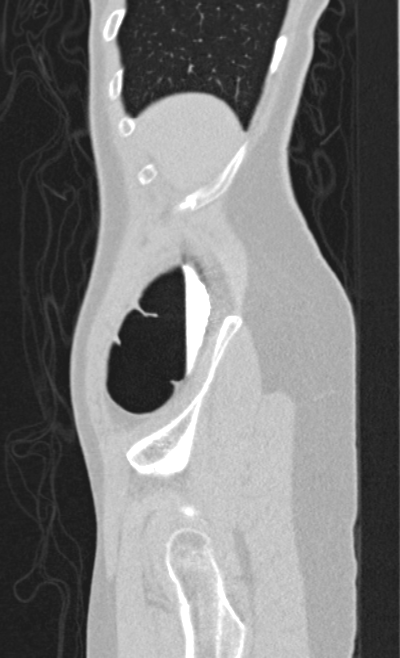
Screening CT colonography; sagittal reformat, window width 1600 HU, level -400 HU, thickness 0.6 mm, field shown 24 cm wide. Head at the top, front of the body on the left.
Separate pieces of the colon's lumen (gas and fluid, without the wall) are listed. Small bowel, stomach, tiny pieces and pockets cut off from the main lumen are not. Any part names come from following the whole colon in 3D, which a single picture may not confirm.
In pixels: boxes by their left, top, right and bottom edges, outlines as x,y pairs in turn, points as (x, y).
Position: supine (face up), as the fluid layers on the posterior side.
The plane lies 11 cm right of the midline. One piece of colon lumen.
| Part | Place | Width | Content |
| --- | --- | --- | --- |
| loop of colon | outline (177,268,182,274,190,269,207,294,209,313,202,342,190,372,179,380,169,381,172,392,168,398,155,409,136,413,118,404,108,390,111,349,114,344,121,344,119,332,131,311,136,310,146,318,159,316,146,312,140,305,141,298,152,282) | 4.1 cm | 20% of it is fluid, tagged (870 HU), up to 16 mm deep, fluid at (l=183, t=269, r=209, b=375) |